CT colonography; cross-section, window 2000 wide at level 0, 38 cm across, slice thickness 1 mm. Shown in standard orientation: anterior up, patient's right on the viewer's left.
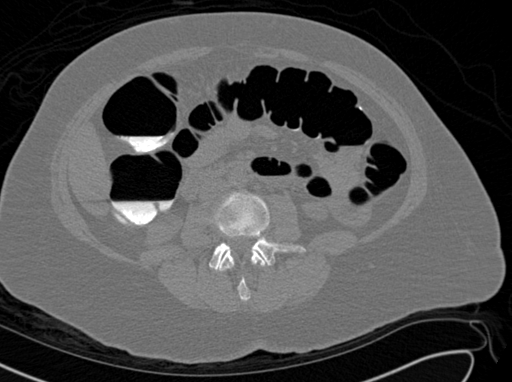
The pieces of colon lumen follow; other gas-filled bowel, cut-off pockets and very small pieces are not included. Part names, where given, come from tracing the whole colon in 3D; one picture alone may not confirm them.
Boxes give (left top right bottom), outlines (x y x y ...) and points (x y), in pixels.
Position: supine (lying on the back), as the fluid layers on the back side.
Height: about 4 cm above the iliac crests. 6 separate pieces of colon lumen.
1. Transverse colon near the hepatic flexure, on the patient's right: (103 77 175 151); 4.5 cm wide; 15% of it is fluid, contrast-tagged, about 980 HU, up to 14 mm deep, fluid at (116 133 168 151).
2. Ascending colon, on the patient's right: (110 151 181 225); 4.3 cm wide; fluid fills about 30%, tagged (750 HU), up to 21 mm deep, fluid at (111 198 173 225).
3. Transverse colon running into the hepatic flexure, on the patient's right: (153 73 175 92); 0.8 cm wide; filled with gas.
4. Transverse colon, on the patient's left: outline (257 66 275 69 276 83 287 68 305 71 304 82 310 72 322 73 330 81 328 93 336 87 350 91 356 98 354 107 370 122 369 137 360 144 339 144 331 151 325 143 335 145 332 136 322 137 320 131 313 137 308 135 302 129 301 116 297 127 289 127 286 120 281 125 275 123 263 98 262 113 253 119 238 114 237 97 232 109 224 107 219 100 222 82 229 86 245 84); 3.3 cm wide; gas, with bright residue at its wall.
5. Descending colon, on the patient's left: (350 188 367 203); 1.0 cm wide; gas-filled, no fluid.
6. Descending colon, on the patient's left: (366 144 405 194); 2.0 cm wide; filled with gas.